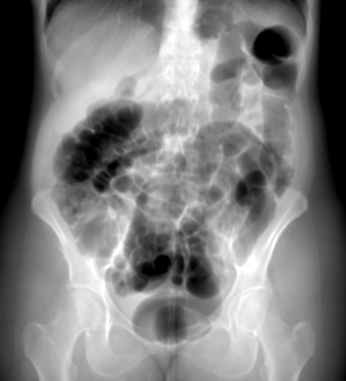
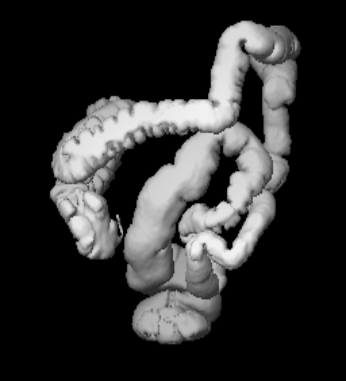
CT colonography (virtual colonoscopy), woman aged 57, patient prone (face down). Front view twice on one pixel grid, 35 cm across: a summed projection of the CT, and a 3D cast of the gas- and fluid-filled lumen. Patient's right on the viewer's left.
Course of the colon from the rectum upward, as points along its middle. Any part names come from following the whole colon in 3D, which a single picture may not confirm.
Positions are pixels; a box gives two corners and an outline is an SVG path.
Rectum: (x=170, y=333), (x=186, y=310), (x=188, y=278), (x=171, y=271).
Upper rectum or lowest sigmoid colon: (x=171, y=271), (x=151, y=261), (x=147, y=234).
Sigmoid colon: (x=147, y=234), (x=162, y=199), (x=190, y=173), (x=208, y=140), (x=244, y=140), (x=256, y=172), (x=238, y=201), (x=207, y=221), (x=193, y=231), (x=205, y=260), (x=202, y=287), (x=199, y=270), (x=202, y=239), (x=234, y=255), (x=249, y=236).
Junction of the sigmoid and descending colon: (x=249, y=236), (x=264, y=208), (x=243, y=195), (x=253, y=183).
Descending colon: (x=253, y=183), (x=273, y=159), (x=276, y=121), (x=279, y=85), (x=274, y=73), (x=268, y=55).
Splenic flexure: (x=268, y=55), (x=277, y=40), (x=271, y=49).
Transverse colon: (x=271, y=49), (x=248, y=33), (x=229, y=62), (x=225, y=97), (x=205, y=119), (x=167, y=117), (x=129, y=127), (x=95, y=149), (x=72, y=171), (x=81, y=148), (x=99, y=127).
Right colic (hepatic) flexure: (x=99, y=127), (x=128, y=113), (x=110, y=134).
Ascending colon: (x=110, y=134), (x=97, y=167), (x=79, y=191), (x=73, y=194).
Cecum-ascending junction: (x=73, y=194), (x=79, y=206).
Cecum: (x=79, y=206), (x=95, y=234).
Centerline length 175 cm. It holds 1,490 mL of gas and 50 mL of fluid. Widest in the upper rectum or lowest sigmoid colon, 4.0 cm. Above the top of the iliac crests, the splenic flexure rises 15 cm and the hepatic flexure 7 cm. The sigmoid colon loops up to 5 cm above the top of the iliac crests.